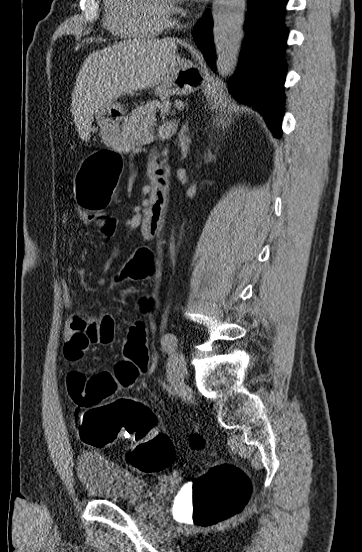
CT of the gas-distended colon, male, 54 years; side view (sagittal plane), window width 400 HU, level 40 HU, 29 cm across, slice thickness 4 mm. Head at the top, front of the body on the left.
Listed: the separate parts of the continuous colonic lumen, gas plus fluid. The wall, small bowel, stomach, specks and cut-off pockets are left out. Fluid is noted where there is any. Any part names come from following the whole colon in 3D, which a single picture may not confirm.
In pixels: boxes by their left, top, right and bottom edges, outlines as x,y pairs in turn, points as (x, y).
Patient prone (face down): fluid settles along the anterior wall.
The plane lies 3 cm left of the midline. 4 separate pieces of colon lumen.
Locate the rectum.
(l=174, t=466, r=249, b=524), 3.7 cm wide, fluid fills about 20%, tagged bright, near 980 HU, up to 17 mm deep, fluid at (l=174, t=483, r=194, b=520).
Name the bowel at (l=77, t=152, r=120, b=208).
Transverse colon, 3.0 cm wide.
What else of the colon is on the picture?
Sigmoid colon, outline (121,399,140,404,148,410,153,418,153,423,148,430,136,438,139,429,136,426,128,431,123,424,111,440,101,445,86,442,81,436,85,414), 2.7 cm wide, gas-filled; some tagged residue lies along the wall.
Sigmoid colon, (l=132, t=436, r=174, b=471), 2.4 cm wide.